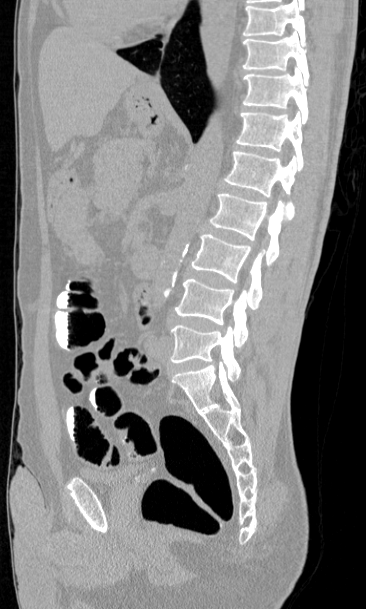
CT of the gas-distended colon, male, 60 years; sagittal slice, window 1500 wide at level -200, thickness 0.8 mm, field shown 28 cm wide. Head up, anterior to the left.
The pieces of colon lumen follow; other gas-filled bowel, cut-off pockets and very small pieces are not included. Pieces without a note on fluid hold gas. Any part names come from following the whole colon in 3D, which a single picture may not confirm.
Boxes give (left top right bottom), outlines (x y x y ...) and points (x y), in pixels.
The fluid lies against the anterior wall of the bowel, so the patient is prone (face down).
The plane lies 1 cm left of the midline. Colon lumen: 8 pieces.
1. Colon: (55 309 104 350); 2.4 cm wide; 35% of it is fluid, contrast-tagged, about 1120 HU, up to 12 mm deep, fluid at (55 310 70 350).
2. Colon: outline (69 281 86 282 89 287 89 294 96 300 96 306 92 308 84 306 79 307 74 305 71 299 67 303 67 308 59 308 57 306 57 298 62 292 66 290 66 285); 1.6 cm wide; 30% of it is fluid, tagged bright, near 1190 HU, up to 11 mm deep, fluid at (57 281 71 308).
3. Colon: outline (77 406 81 410 84 408 93 419 86 426 88 428 97 427 103 436 102 438 108 443 105 454 99 464 80 456 78 453 79 449 73 449 72 447 67 425 67 413 71 407 75 408); 2.2 cm wide; fluid fills about 20%, contrast-tagged, about 1010 HU, up to 9 mm deep, fluid at (67 407 78 449).
4. Colon: (90 387 120 415); 1.5 cm wide; about 15% fluid, contrast-tagged, about 1110 HU, up to 6 mm deep, fluid at (90 390 97 407).
5. Colon: (111 447 118 464); 0.6 cm wide.
6. Colon: outline (126 413 132 413 140 417 147 424 155 444 154 452 145 455 138 453 137 449 135 449 134 441 129 438 127 441 126 440 128 438 129 427 127 425 124 427 118 427 115 425 116 420); 1.6 cm wide.
7. Rectum: outline (158 480 164 480 184 491 197 506 217 522 218 529 206 533 170 522 146 519 142 512 142 500 148 487); 3.0 cm wide.
8. Colon: outline (169 416 189 422 207 441 220 462 230 490 232 510 229 519 218 515 201 498 193 483 179 479 168 470 160 440 160 422); 3.6 cm wide.